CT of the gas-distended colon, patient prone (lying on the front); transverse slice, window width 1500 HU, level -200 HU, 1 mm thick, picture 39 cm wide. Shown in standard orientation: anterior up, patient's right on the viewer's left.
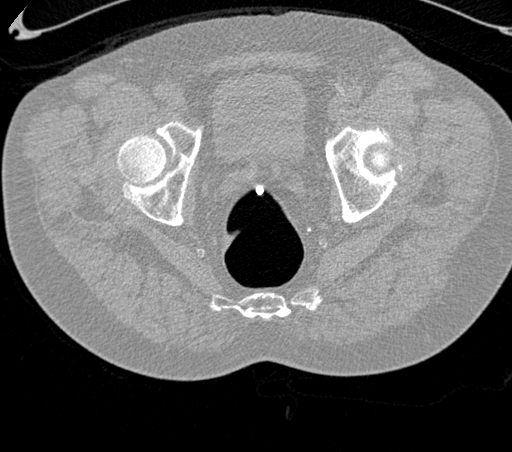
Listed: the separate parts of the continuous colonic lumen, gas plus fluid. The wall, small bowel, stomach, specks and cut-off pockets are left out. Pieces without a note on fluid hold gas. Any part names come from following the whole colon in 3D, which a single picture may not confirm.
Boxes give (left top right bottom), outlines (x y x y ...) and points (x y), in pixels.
Height: about 13 cm below the iliac crests. One piece of colon lumen.
Colon, near the midline, at (225 185 303 287): 5.1 cm wide, under 5% fluid, tagged (2230 HU), up to 9 mm deep, fluid at (255 185 265 196).